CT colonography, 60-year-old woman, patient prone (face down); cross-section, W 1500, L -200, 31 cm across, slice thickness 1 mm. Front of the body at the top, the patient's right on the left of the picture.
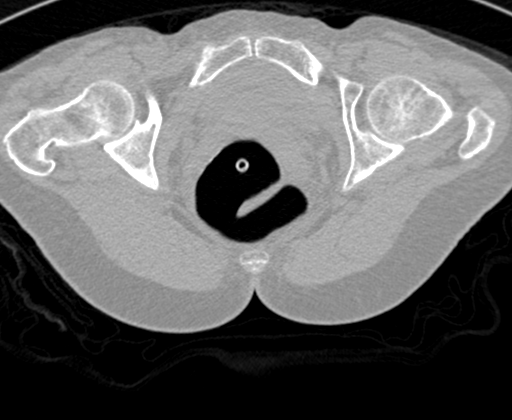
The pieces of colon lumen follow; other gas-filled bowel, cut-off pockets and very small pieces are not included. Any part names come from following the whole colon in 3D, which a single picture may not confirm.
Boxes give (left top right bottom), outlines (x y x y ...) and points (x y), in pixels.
Height: about 13 cm below the top of the iliac crests. The open lumen of the colon shows in one place.
1. Rectum near the sigmoid colon, near the midline: outline (237 142 257 143 278 169 274 181 241 202 235 212 237 219 287 186 297 189 306 203 303 211 289 221 248 241 224 234 197 210 200 177 222 150); 3.2 cm wide; no fluid.
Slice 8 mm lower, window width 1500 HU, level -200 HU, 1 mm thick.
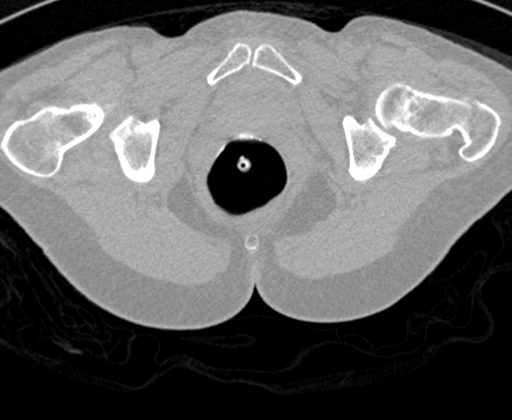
The open lumen of the colon shows in one place.
1. Rectum, near the midline: (208 135 285 213); 4.0 cm wide; a little fluid, contrast-tagged, about 360 HU, up to 4 mm deep, fluid at (234 135 255 141).
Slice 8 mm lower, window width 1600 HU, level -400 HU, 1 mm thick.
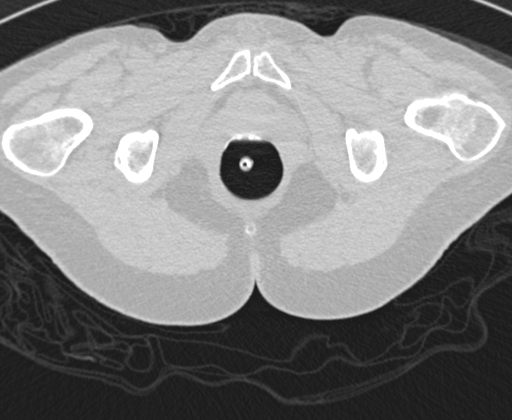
Colon lumen: one piece.
1. Rectum, near the midline: (221 134 282 198); 3.4 cm wide; 5% of it is fluid, tagged bright, near 300 HU, up to 5 mm deep, fluid at (231 134 258 142).